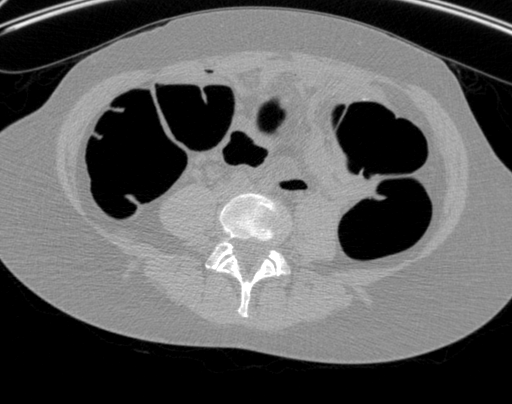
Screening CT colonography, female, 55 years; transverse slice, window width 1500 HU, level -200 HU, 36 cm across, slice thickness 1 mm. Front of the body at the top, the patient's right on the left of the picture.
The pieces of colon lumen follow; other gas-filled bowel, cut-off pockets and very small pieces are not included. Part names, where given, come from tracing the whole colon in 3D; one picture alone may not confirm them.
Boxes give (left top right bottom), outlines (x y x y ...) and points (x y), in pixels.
The fluid lies against the anterior wall of the bowel, so the patient is prone (lying on the front).
The slice lies about 1 cm above the top of the iliac crests. Colon lumen: 5 pieces.
1. Colon, on the patient's right: outline (132 90 148 91 165 136 183 151 186 163 176 179 148 201 141 202 134 194 125 193 123 197 135 209 129 215 115 217 94 198 86 154 90 138 103 137 95 130 99 120 108 111 122 113 125 107 112 103); 5.2 cm wide; filled with gas.
2. Colon, on the patient's right: (156 70 233 150); 4.8 cm wide; 20% of it is fluid, untagged (0 HU), up to 13 mm deep, fluid at (156 70 231 88).
3. Colon, near the midline: (259 104 282 131); 1.3 cm wide; no fluid.
4. Colon, on the patient's left: (337 102 426 177); 4.2 cm wide; gas-filled, no fluid.
5. Colon, on the patient's left: (339 179 431 259); 4.0 cm wide; filled with gas.